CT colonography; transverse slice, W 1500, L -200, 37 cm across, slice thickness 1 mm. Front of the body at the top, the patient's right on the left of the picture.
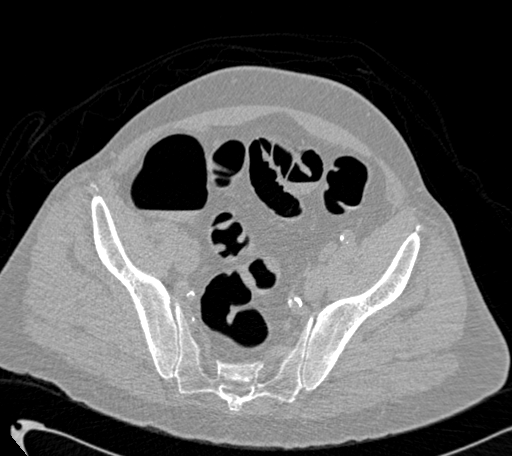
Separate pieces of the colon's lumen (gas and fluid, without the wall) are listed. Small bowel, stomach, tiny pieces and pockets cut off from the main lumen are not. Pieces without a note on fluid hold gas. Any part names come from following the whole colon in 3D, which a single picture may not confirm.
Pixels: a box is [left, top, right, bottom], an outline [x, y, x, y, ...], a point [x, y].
The fluid lies against the back wall of the bowel, so the patient is supine (face up).
The slice lies about 9 cm below the top of the iliac crests. 7 separate pieces of colon lumen.
| Part | Side | Place | Width | Content |
| --- | --- | --- | --- | --- |
| cecum | on the patient's right | [131, 135, 206, 224] | 5.0 cm | fluid fills about 15%, not tagged, about 50 HU, up to 13 mm deep, fluid at [137, 207, 202, 224] |
| sigmoid colon near the rectum | near the midline | outline [234, 272, 250, 292, 250, 298, 245, 303, 231, 303, 225, 322, 230, 326, 237, 313, 256, 311, 266, 327, 265, 337, 256, 344, 244, 345, 210, 327, 202, 318, 201, 299, 206, 287, 215, 277, 221, 274, 229, 277] | 2.4 cm | gas |
| sigmoid colon | near the midline | outline [233, 223, 238, 223, 241, 228, 241, 231, 236, 236, 235, 241, 239, 244, 246, 241, 236, 254, 230, 252, 227, 255, 223, 256, 220, 253, 225, 251, 227, 247, 222, 242, 214, 243, 212, 239, 212, 233, 214, 230, 226, 230] | 1.1 cm | gas |
| sigmoid colon | near the midline | [213, 141, 244, 176] | 1.9 cm | gas |
| sigmoid colon | on the patient's right | [213, 213, 231, 225] | 0.6 cm | gas |
| sigmoid colon | near the midline | outline [256, 260, 261, 260, 265, 268, 270, 273, 273, 274, 274, 281, 272, 285, 267, 287, 259, 287, 257, 285, 256, 279, 249, 269, 250, 265] | 1.2 cm | gas |
| sigmoid colon | on the patient's left | [324, 157, 366, 213] | 2.4 cm | gas |
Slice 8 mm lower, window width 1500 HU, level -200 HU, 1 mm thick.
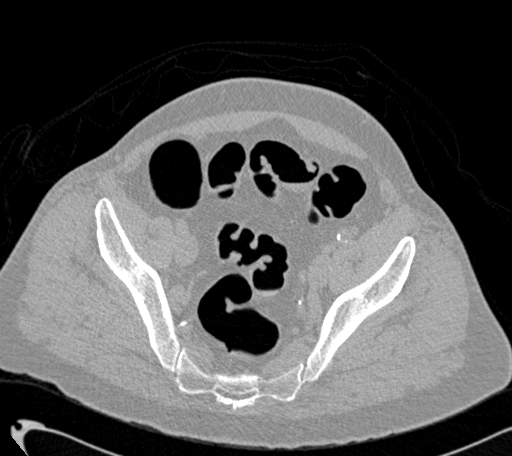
Colon lumen: 5 pieces.
| Part | Side | Place | Width |
| --- | --- | --- | --- |
| cecum | on the patient's right | [150, 140, 201, 207] | 3.6 cm |
| sigmoid colon near the rectum | near the midline | outline [229, 275, 243, 278, 251, 293, 247, 300, 239, 303, 225, 296, 225, 312, 231, 314, 252, 310, 276, 327, 274, 344, 263, 352, 253, 353, 240, 348, 228, 350, 226, 343, 209, 332, 201, 322, 198, 313, 201, 299, 217, 282] | 2.9 cm |
| sigmoid colon | near the midline | [208, 143, 244, 186] | 1.9 cm |
| sigmoid colon | near the midline | outline [228, 224, 237, 225, 237, 228, 228, 236, 233, 241, 240, 237, 244, 229, 252, 233, 253, 237, 248, 242, 252, 250, 258, 247, 261, 235, 267, 235, 275, 244, 284, 248, 286, 268, 281, 274, 283, 279, 279, 287, 259, 288, 254, 284, 254, 272, 256, 270, 263, 272, 267, 268, 265, 263, 271, 263, 273, 260, 270, 254, 263, 253, 246, 264, 242, 262, 238, 264, 242, 253, 234, 249, 226, 257, 221, 256, 219, 235] | 1.5 cm |
| sigmoid colon | on the patient's left | outline [338, 166, 346, 166, 355, 170, 365, 188, 362, 195, 343, 216, 335, 216, 332, 208, 324, 204, 327, 216, 313, 203, 313, 193, 320, 190, 319, 180, 325, 174, 329, 175, 334, 183, 339, 181, 339, 177, 333, 171] | 2.1 cm |
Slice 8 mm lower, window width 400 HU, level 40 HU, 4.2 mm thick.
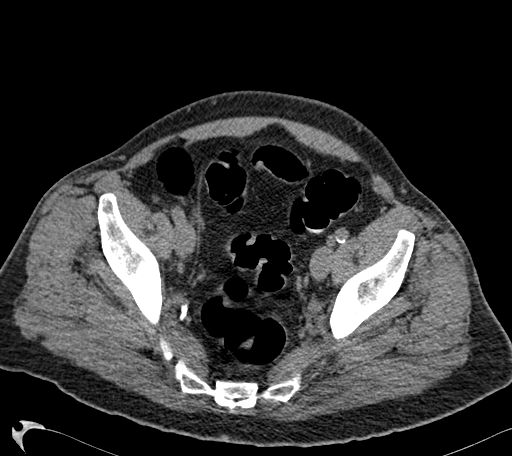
The open lumen of the colon shows in 6 places.
| Part | Side | Place | Width |
| --- | --- | --- | --- |
| cecum | on the patient's right | [161, 152, 189, 188] | 1.9 cm |
| rectosigmoid region | near the midline | outline [215, 303, 229, 312, 248, 315, 259, 323, 268, 321, 278, 325, 284, 337, 279, 350, 268, 360, 252, 359, 253, 348, 259, 336, 258, 328, 242, 335, 228, 347, 227, 333, 214, 334, 204, 322, 206, 308] | 1.9 cm |
| sigmoid colon | on the patient's right | outline [213, 165, 222, 167, 227, 171, 232, 171, 234, 168, 238, 168, 243, 174, 241, 190, 225, 203, 222, 202, 233, 192, 230, 189, 220, 193, 216, 198, 212, 196, 211, 186, 208, 181, 207, 174] | 1.6 cm |
| sigmoid colon | near the midline | [227, 281, 244, 296] | 1.1 cm |
| sigmoid colon | near the midline | outline [260, 236, 268, 237, 271, 242, 282, 242, 288, 248, 289, 257, 285, 262, 291, 269, 287, 273, 284, 271, 278, 272, 277, 276, 282, 281, 279, 287, 264, 288, 261, 286, 260, 281, 264, 265, 269, 262, 266, 255, 259, 256, 253, 267, 236, 262, 237, 252, 233, 249, 234, 243, 246, 237, 242, 242, 243, 245, 252, 247] | 1.5 cm |
| sigmoid colon | on the patient's left | outline [329, 171, 338, 172, 346, 180, 352, 182, 355, 200, 347, 208, 339, 210, 335, 217, 327, 215, 325, 217, 327, 223, 321, 227, 309, 226, 300, 211, 298, 217, 301, 227, 296, 228, 293, 225, 295, 209, 299, 203, 305, 204, 311, 200, 306, 194, 309, 183, 318, 178, 321, 185, 326, 186, 328, 182, 324, 176] | 2.3 cm |